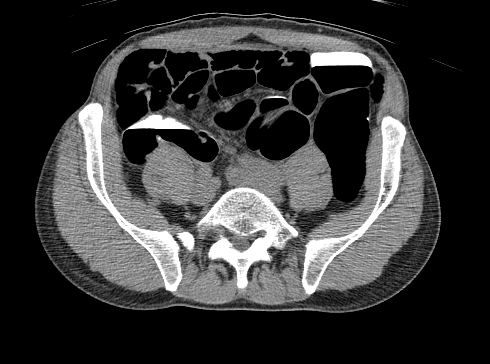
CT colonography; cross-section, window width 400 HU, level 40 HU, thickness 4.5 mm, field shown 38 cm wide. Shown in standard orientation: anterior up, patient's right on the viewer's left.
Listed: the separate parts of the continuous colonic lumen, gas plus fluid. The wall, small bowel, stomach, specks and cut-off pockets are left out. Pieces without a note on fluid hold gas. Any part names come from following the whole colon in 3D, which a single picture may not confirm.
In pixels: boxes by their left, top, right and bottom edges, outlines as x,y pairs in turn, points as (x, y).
Position: prone (face down), as the fluid layers on the anterior side.
Height: about 5 cm below the top of the iliac crests. 6 separate pieces of colon lumen.
1. Colonic loop, near the midline: outline (247,102,248,107,245,112,246,115,237,126,226,127,219,123,218,119,220,117,227,115,237,105); 1.2 cm wide.
2. Colonic loop, near the midline: (l=248, t=124, r=260, b=148); 0.9 cm wide.
3. Colonic loop, on the patient's left: (l=262, t=112, r=308, b=158); 2.5 cm wide.
4. Colonic loop, near the midline: (l=267, t=99, r=286, b=106); 0.6 cm wide.
5. Colonic loop, on the patient's left: (l=312, t=52, r=370, b=91); 2.8 cm wide; about 40% fluid, contrast-tagged, about 940 HU, up to 13 mm deep, fluid at (l=312, t=52, r=370, b=67).
6. Colonic loop, on the patient's left: (l=315, t=89, r=367, b=199); 4.1 cm wide.